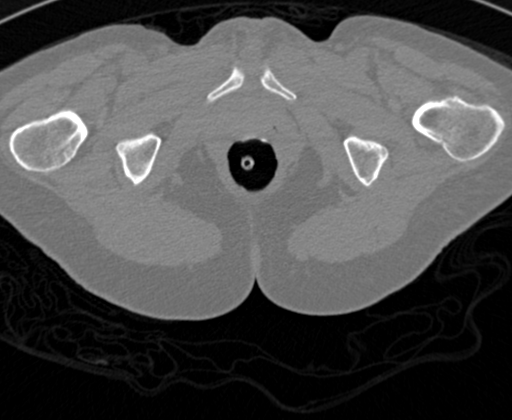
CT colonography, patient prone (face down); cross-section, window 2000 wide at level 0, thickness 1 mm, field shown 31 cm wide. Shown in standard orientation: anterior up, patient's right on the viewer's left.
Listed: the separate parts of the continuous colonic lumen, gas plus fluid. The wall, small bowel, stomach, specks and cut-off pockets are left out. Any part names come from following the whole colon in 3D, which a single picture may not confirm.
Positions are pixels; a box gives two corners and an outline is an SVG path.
Height: about 16 cm below the iliac crests. One piece of colon lumen.
1. Rectum, near the midline: x1=228 y1=141 x2=276 y2=189; 2.7 cm wide; gas-filled, no fluid.
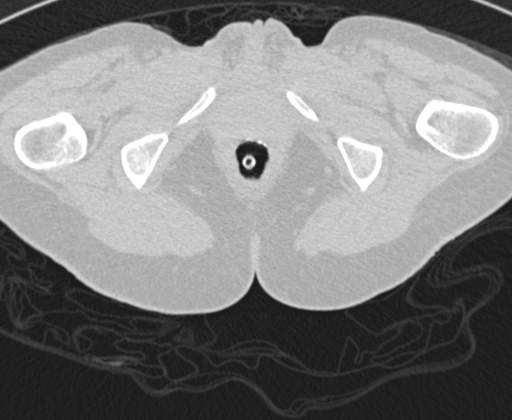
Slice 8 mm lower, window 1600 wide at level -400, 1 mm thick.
Colon lumen: one piece.
1. Rectum, near the midline: outline M245 143H255L259 146H262L266 150L267 158L263 164L261 172L256 177L254 175L246 176L240 170V163L236 151L240 145Z; 1.6 cm wide; gas-filled, no fluid.